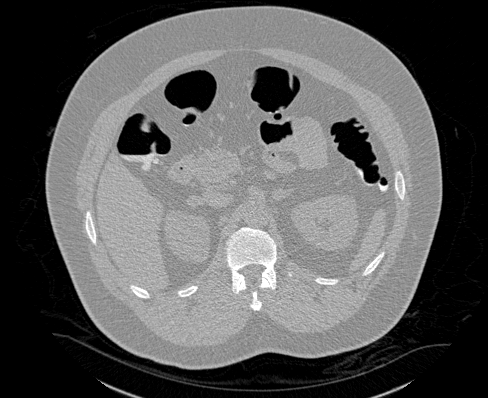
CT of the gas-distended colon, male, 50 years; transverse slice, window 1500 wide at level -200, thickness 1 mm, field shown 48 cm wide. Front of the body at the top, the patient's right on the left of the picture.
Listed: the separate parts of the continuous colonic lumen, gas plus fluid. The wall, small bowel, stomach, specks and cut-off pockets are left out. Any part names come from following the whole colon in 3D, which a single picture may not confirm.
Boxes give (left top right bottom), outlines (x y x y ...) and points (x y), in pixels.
The fluid lies against the posterior wall of the bowel, so the patient is supine (face up).
Level: about 11 cm above the top of the iliac crests. The open lumen of the colon shows in 5 places.
| Part | Side | Place | Width | Content |
| --- | --- | --- | --- | --- |
| ascending colon near the right colic (hepatic) flexure | on the patient's right | outline (136 114 142 115 138 124 138 128 142 132 150 133 151 125 154 124 169 140 169 149 165 153 159 153 155 161 129 160 119 155 117 144 120 135 127 120) | 3.1 cm | fluid fills about 15%, tagged (230 HU), up to 12 mm deep, fluid at (119 151 158 162) |
| transverse colon near the right colic (hepatic) flexure | on the patient's right | (165 70 215 110) | 3.5 cm | no fluid |
| transverse colon near the right colic (hepatic) flexure | on the patient's right | (183 115 195 123) | 0.8 cm | gas only |
| transverse colon | near the midline | (251 67 299 111) | 3.4 cm | filled with gas |
| descending colon | on the patient's left | outline (352 119 357 122 352 123 354 127 363 127 357 130 359 133 367 133 364 140 369 143 370 150 375 158 370 164 377 166 376 172 379 176 375 183 380 185 381 179 384 178 387 186 384 190 367 181 364 178 363 169 338 149 339 142 334 140 336 134 332 134 332 127 335 123 346 123) | 2.6 cm | 5% of it is fluid, contrast-tagged, about 480 HU, fluid at (372 182 387 190) |